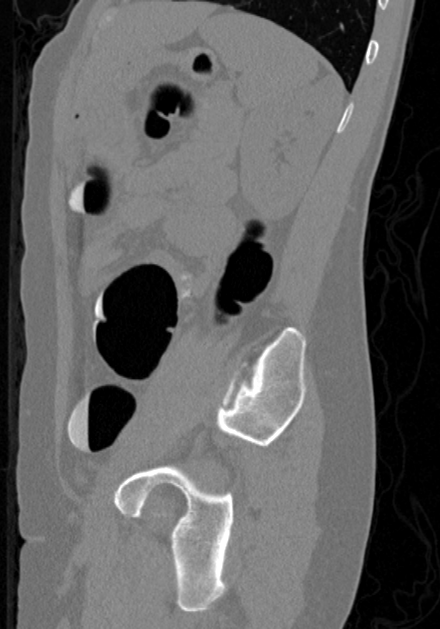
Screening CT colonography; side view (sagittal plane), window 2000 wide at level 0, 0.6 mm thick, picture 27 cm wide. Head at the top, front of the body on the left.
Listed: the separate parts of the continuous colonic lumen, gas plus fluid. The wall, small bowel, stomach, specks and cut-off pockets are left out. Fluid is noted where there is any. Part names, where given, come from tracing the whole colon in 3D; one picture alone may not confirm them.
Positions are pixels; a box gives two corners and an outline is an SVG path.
Patient prone (lying on the front): fluid settles along the front wall.
The plane lies 6 cm left of the midline. The open lumen of the colon shows in 5 places.
1. Sigmoid colon: x1=67 y1=386 x2=134 y2=450; 3.1 cm wide; fluid fills about 30%, tagged (380 HU), up to 15 mm deep, fluid at x1=67 y1=394 x2=90 y2=450.
2. Transverse colon: x1=69 y1=173 x2=107 y2=211; 1.8 cm wide; fluid fills about 30%, contrast-tagged, about 530 HU, up to 11 mm deep, fluid at x1=69 y1=183 x2=86 y2=211.
3. Transverse colon: x1=93 y1=264 x2=176 y2=378; 4.3 cm wide; under 5% fluid, tagged bright, near 650 HU, up to 7 mm deep, fluid at x1=95 y1=292 x2=105 y2=318 and x1=93 y1=321 x2=98 y2=336.
4. Left colic (splenic) flexure: outline M161 88H174L180 92L184 99L188 97L189 101L187 108L181 114L179 103L175 105L173 112L170 111L167 114L156 109V114L168 122V129L166 134L161 137H151L146 132V120L149 112L155 108V96Z; 1.3 cm wide.
5. Descending colon near the sigmoid colon: outline M252 225L260 227V232L253 241L259 243L260 249L270 256L271 273L264 288L250 301L233 300L239 306L238 312H224L219 309L217 299L220 282L230 256L245 238L253 237L248 232Z; 2.7 cm wide.